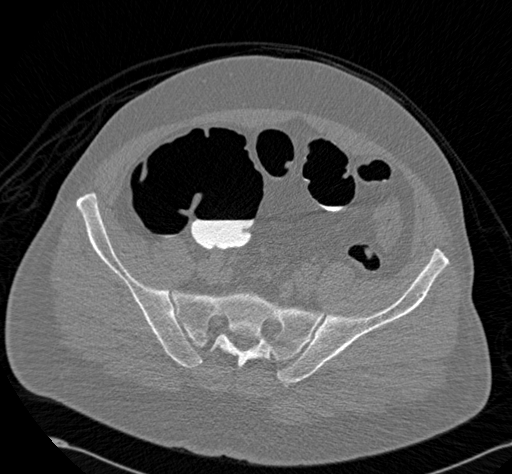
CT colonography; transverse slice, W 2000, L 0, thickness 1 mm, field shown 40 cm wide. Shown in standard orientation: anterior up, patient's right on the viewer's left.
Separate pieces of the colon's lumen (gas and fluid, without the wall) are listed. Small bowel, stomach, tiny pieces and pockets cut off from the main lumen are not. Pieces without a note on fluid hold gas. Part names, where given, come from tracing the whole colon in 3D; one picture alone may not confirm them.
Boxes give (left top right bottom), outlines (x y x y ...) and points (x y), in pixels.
The fluid lies against the posterior wall of the bowel, so the patient is supine.
Height: about 6 cm below the top of the iliac crests. 5 separate pieces of colon lumen.
1. Stretch from the ascending colon to the cecum, on the patient's right: (131 128 262 249); 4.8 cm wide; fluid fills about 15%, tagged (870 HU), up to 25 mm deep, fluid at (196 218 252 249).
2. Sigmoid colon, near the midline: (256 130 293 176); 2.7 cm wide.
3. Sigmoid colon, on the patient's left: (303 139 354 210); 3.0 cm wide; fluid fills about 5%, tagged bright, near 1040 HU, up to 6 mm deep, fluid at (320 203 344 210).
4. Junction of the sigmoid and descending colon, on the patient's left: outline (363 245 365 246 362 247 365 258 367 260 370 260 373 258 373 256 375 256 378 259 378 267 372 269 367 268 362 261 356 259 354 256 349 254 349 250 353 246); 0.9 cm wide.
5. Sigmoid colon, on the patient's left: (358 160 389 180); 1.5 cm wide.